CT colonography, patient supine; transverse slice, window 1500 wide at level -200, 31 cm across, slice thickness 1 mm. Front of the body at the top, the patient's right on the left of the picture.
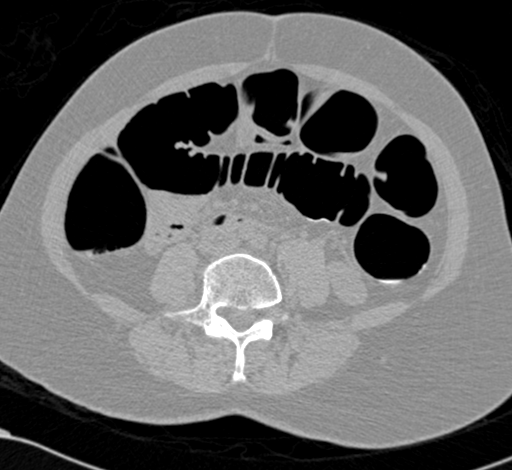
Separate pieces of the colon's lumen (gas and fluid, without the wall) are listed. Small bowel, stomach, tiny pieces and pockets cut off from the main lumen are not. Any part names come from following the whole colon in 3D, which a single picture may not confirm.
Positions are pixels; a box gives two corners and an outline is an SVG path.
Height: about 1 cm above the top of the iliac crests. Colon lumen: 9 pieces.
| Part | Side | Place | Width | Content |
| --- | --- | --- | --- | --- |
| colonic loop | on the patient's right | x1=65 y1=154 x2=145 y2=251 | 4.7 cm | gas only |
| colonic loop | on the patient's right | x1=118 y1=83 x2=237 y2=193 | 3.3 cm | filled with gas |
| colonic loop | near the midline | x1=231 y1=155 x2=244 y2=182 | 0.6 cm | gas only |
| colonic loop | near the midline | x1=243 y1=69 x2=297 y2=135 | 2.6 cm | gas only |
| colonic loop | near the midline | x1=244 y1=153 x2=272 y2=185 | 1.3 cm | gas-filled, no fluid |
| colonic loop | on the patient's left | outline M293 153L310 154L312 164L318 158L341 163V177L349 165L356 180L359 175L365 177L369 187L367 207L356 222L350 225L340 222L343 208L332 220L303 214L282 191L278 192L279 174L272 186H268L278 155L284 154L286 160Z | 3.3 cm | gas only |
| colonic loop | on the patient's left | x1=300 y1=91 x2=376 y2=153 | 3.5 cm | gas-filled, no fluid |
| colonic loop | on the patient's left | x1=354 y1=214 x2=428 y2=284 | 3.8 cm | fluid fills about 5%, contrast-tagged, about 260 HU, up to 4 mm deep, fluid at x1=378 y1=278 x2=402 y2=284 |
| colonic loop | on the patient's left | x1=374 y1=135 x2=436 y2=216 | 3.1 cm | no fluid |